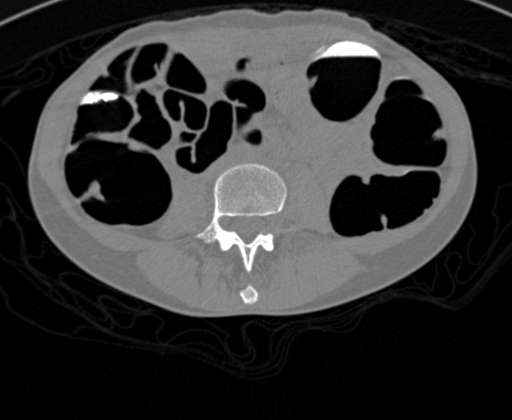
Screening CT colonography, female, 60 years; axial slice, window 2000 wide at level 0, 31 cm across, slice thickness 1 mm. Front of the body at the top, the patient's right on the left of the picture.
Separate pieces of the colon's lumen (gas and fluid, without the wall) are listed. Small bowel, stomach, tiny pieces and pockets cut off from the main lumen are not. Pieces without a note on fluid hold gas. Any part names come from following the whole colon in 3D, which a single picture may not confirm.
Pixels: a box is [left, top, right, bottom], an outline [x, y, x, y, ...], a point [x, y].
Patient prone (lying on the front): fluid settles along the front wall.
Height: about 2 cm above the iliac crests. 5 separate pieces of colon lumen.
1. Upper cecum or lowest ascending colon, on the patient's right: [65, 139, 171, 224]; 3.9 cm wide.
2. Cecum, on the patient's right: outline [89, 92, 115, 93, 117, 96, 112, 101, 115, 102, 121, 97, 130, 106, 132, 116, 127, 124, 119, 130, 89, 131, 84, 134, 84, 138, 72, 142, 78, 119, 78, 109, 82, 105, 82, 98]; 2.3 cm wide; fluid fills about 15%, tagged (1510 HU), up to 8 mm deep, fluid at [81, 92, 117, 105].
3. Transverse colon, on the patient's left: [307, 58, 379, 120]; 3.3 cm wide; gas-filled; some tagged residue lies along the wall.
4. Descending colon, on the patient's left: [330, 171, 439, 235]; 3.0 cm wide.
5. Transverse colon, on the patient's left: [371, 80, 445, 165]; 3.5 cm wide.
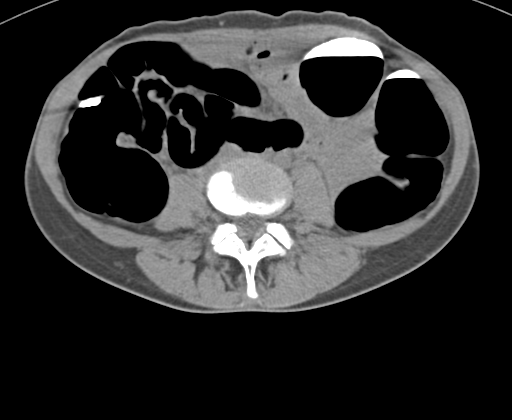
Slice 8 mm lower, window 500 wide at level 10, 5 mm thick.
5 separate pieces of colon lumen.
1. Cecum near the ascending colon, on the patient's right: outline [118, 93, 132, 97, 138, 130, 133, 134, 119, 129, 113, 145, 120, 150, 143, 152, 166, 180, 160, 207, 142, 220, 108, 213, 115, 208, 109, 198, 99, 211, 81, 205, 71, 193, 68, 179, 81, 172, 82, 165, 75, 162, 64, 171, 60, 162, 63, 143, 76, 113, 83, 108, 82, 102, 97, 96, 97, 107, 104, 101, 111, 107, 127, 110, 129, 107, 114, 95]; 3.5 cm wide; a little fluid, tagged (1430 HU), up to 8 mm deep, fluid at [82, 96, 98, 108].
2. Sigmoid colon, near the midline: [228, 118, 300, 150]; 1.7 cm wide.
3. Transverse colon, on the patient's left: [301, 47, 381, 114]; 3.3 cm wide; 5% of it is fluid, contrast-tagged, about 890 HU, up to 8 mm deep, fluid at [361, 47, 381, 59].
4. Descending colon, on the patient's left: outline [389, 160, 438, 163, 440, 179, 436, 192, 428, 202, 405, 217, 364, 229, 350, 227, 336, 209, 338, 200, 349, 188, 378, 178, 403, 198, 412, 188, 409, 176, 388, 170]; 2.8 cm wide.
5. Transverse colon, on the patient's left: [376, 70, 447, 154]; 3.2 cm wide; fluid fills about 5%, tagged bright, near 1050 HU, up to 6 mm deep, fluid at [389, 70, 418, 79].
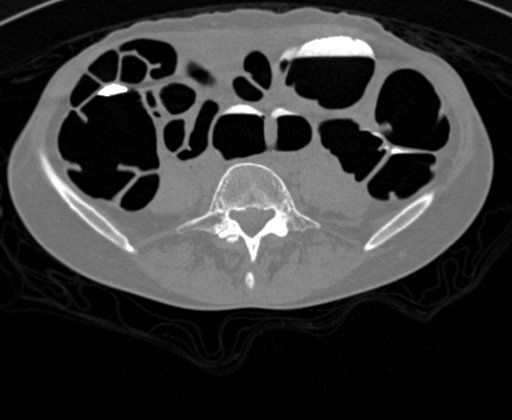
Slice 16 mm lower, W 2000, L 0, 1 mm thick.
Colon lumen: 8 pieces.
1. Cecum, on the patient's right: [59, 84, 158, 199]; 3.9 cm wide; about 5% fluid, tagged (2280 HU), up to 8 mm deep, fluid at [99, 84, 126, 96].
2. Upper cecum or lowest ascending colon, on the patient's right: outline [150, 175, 156, 175, 158, 178, 157, 187, 152, 197, 142, 207, 137, 209, 127, 209, 123, 207, 121, 203, 125, 194, 140, 178]; 1.3 cm wide.
3. Sigmoid colon, near the midline: [213, 105, 265, 158]; 2.8 cm wide; 15% of it is fluid, tagged (1040 HU), up to 8 mm deep, fluid at [224, 105, 261, 117].
4. Sigmoid colon, near the midline: [272, 108, 310, 150]; 1.9 cm wide; about 15% fluid, contrast-tagged, about 810 HU, up to 6 mm deep, fluid at [272, 108, 294, 117].
5. Transverse colon, on the patient's left: [286, 41, 373, 107]; 3.0 cm wide; 10% of it is fluid, tagged (1140 HU), up to 11 mm deep, fluid at [341, 41, 372, 58].
6. Sigmoid-descending junction, on the patient's left: outline [332, 120, 350, 120, 357, 125, 359, 131, 368, 132, 381, 140, 376, 149, 379, 152, 384, 150, 383, 154, 360, 180, 356, 179, 354, 172, 346, 171, 338, 156, 322, 142, 320, 127, 324, 122]; 2.4 cm wide; gas, with bright residue at its wall.
7. Descending colon near the sigmoid colon, on the patient's left: [368, 154, 434, 199]; 2.4 cm wide; gas, with bright residue at its wall.
8. Transverse colon, on the patient's left: [376, 70, 448, 150]; 3.4 cm wide.